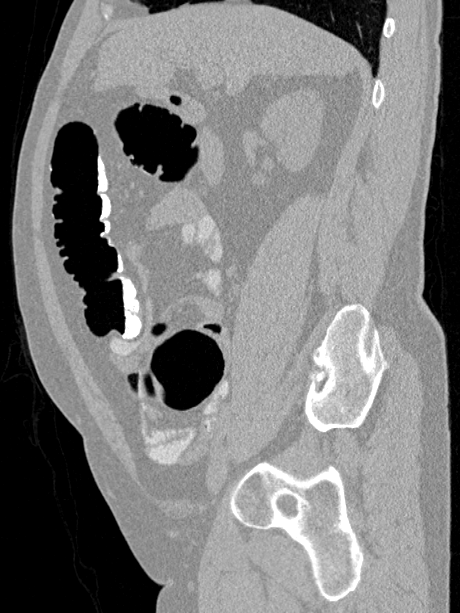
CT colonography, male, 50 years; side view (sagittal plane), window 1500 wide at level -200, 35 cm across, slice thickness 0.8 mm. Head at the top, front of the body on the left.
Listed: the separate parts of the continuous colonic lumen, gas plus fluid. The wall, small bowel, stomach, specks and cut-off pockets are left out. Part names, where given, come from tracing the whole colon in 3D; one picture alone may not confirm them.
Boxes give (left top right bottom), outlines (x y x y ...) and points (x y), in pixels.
The fluid lies against the posterior wall of the bowel, so the patient is supine (lying on the back).
The plane lies 6 cm right of the midline. 5 separate pieces of colon lumen.
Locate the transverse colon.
Outline (70 122 90 127 96 140 106 180 103 192 109 201 105 218 109 230 99 237 110 239 108 246 120 253 122 266 121 272 113 271 104 280 126 277 133 285 139 335 124 335 116 328 103 335 91 330 85 317 88 306 83 301 87 291 74 279 75 274 65 268 69 256 60 255 65 245 57 246 60 239 55 237 55 224 64 221 55 218 53 207 58 202 54 197 63 190 51 181 51 161 59 130), 3.8 cm wide, about 15% fluid, contrast-tagged, about 1160 HU, up to 18 mm deep, fluid at (96 152 109 234), (116 259 122 273) and (118 277 140 335).
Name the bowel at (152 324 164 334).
Cecum, 0.6 cm wide, gas-filled, no fluid.
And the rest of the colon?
Right colic (hepatic) flexure running into the ascending colon, (115 104 197 180), 4.2 cm wide, no fluid.
Cecum, (145 375 153 393), 0.4 cm wide, filled with gas.
Cecum, (151 329 223 409), 4.9 cm wide, filled with gas.